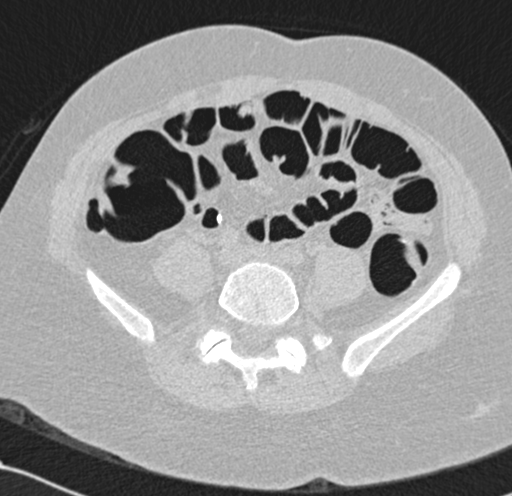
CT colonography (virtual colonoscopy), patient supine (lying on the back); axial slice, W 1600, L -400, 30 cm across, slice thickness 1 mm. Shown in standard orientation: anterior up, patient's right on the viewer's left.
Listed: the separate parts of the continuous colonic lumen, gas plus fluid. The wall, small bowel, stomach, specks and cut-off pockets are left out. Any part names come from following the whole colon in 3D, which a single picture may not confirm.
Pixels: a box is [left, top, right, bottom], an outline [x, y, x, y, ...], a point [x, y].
Level: about 1 cm below the top of the iliac crests. The open lumen of the colon shows in 3 places.
1. Cecum, on the patient's right: outline [143, 131, 160, 134, 172, 147, 189, 156, 193, 197, 189, 199, 178, 184, 165, 177, 166, 185, 183, 207, 177, 222, 142, 240, 118, 238, 104, 226, 91, 229, 87, 220, 91, 200, 96, 200, 96, 210, 102, 219, 106, 212, 117, 216, 106, 189, 129, 187, 129, 175, 136, 166, 119, 160, 116, 151, 131, 135]; 3.2 cm wide; filled with gas.
2. Cecum, on the patient's right: [199, 156, 218, 188]; 0.9 cm wide; no fluid.
3. Junction of the sigmoid and descending colon, on the patient's left: [370, 234, 415, 294]; 2.3 cm wide; gas only.